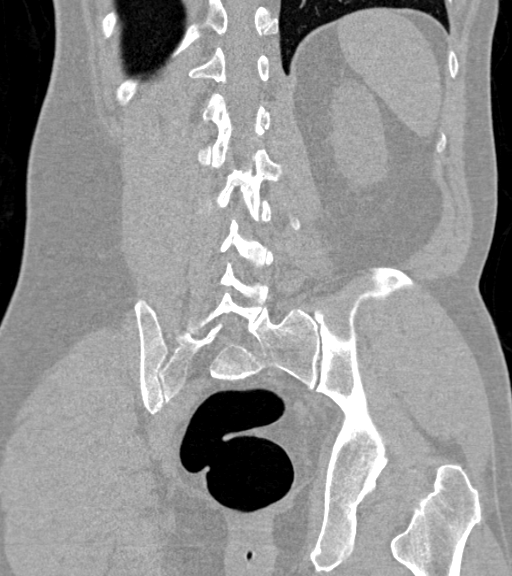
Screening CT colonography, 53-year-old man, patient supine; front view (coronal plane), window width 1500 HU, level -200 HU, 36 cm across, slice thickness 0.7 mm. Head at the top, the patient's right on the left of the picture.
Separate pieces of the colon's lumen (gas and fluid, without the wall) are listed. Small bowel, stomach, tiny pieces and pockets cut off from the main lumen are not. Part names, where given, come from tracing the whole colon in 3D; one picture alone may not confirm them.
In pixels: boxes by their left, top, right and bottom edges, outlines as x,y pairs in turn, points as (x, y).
Colon lumen: one piece.
1. Rectum near the sigmoid colon, across the midline: (l=180, t=390, r=293, b=511); 5.1 cm wide; no fluid.